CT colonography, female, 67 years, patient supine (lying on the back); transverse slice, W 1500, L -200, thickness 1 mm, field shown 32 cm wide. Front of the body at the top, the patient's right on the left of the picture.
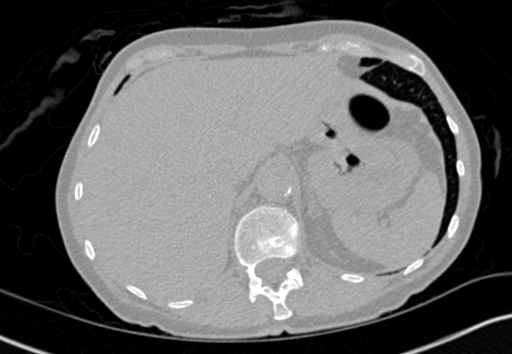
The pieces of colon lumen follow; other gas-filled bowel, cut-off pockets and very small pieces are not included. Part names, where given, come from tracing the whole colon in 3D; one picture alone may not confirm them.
Pixels: a box is [left, top, right, bottom], an outline [x, y, x, y, ...], a point [x, y].
Level: about 13 cm above the iliac crests. Colon lumen: one piece.
Left colic (splenic) flexure, on the patient's left, at [350, 95, 388, 129]: 1.8 cm wide, gas only.